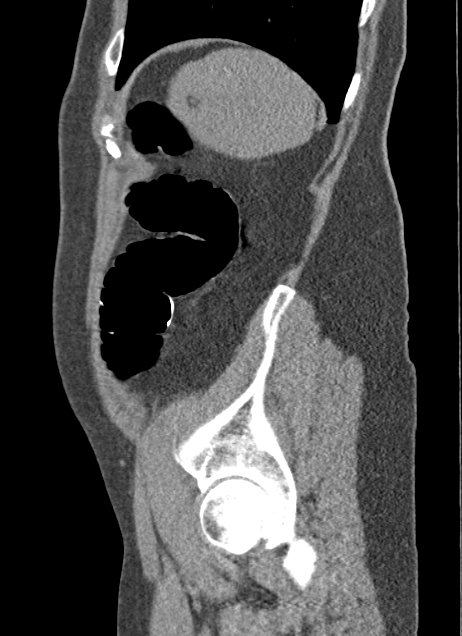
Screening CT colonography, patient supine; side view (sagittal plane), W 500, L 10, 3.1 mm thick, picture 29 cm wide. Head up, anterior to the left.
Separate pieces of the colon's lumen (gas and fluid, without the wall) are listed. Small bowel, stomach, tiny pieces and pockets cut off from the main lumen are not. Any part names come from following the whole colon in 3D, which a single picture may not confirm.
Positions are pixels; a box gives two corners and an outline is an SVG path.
The plane lies 10 cm left of the midline. The open lumen of the colon shows in 2 places.
1. Descending colon near the sigmoid colon: outline M164 175L182 179L186 191L206 182L225 193L235 210L236 240L225 263L196 286L175 295L159 290L169 315L163 329L152 333L160 339L156 355L144 368L122 374L103 350V334H116L102 328L106 276L132 244L179 237L208 242L186 229L144 227L131 213L136 202H128L131 193Z; 3.6 cm wide; gas-filled; some tagged residue lies along the wall.
2. Splenic flexure: outline M143 105L158 106L165 111L184 133L189 145L176 153H169L161 144H155L153 149L150 147L145 149L140 146L129 118L133 111Z; 2.4 cm wide; no fluid.